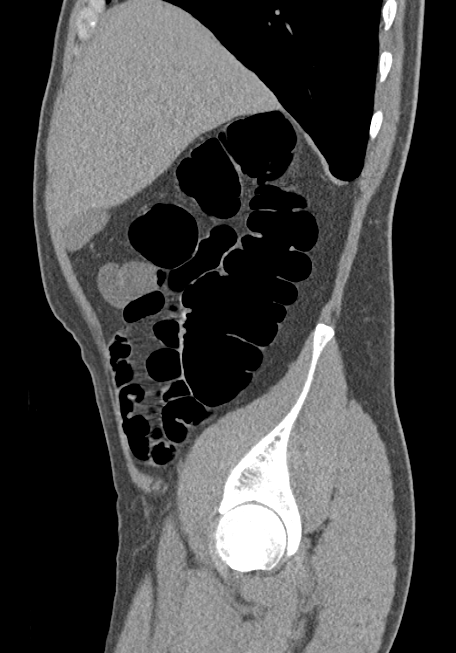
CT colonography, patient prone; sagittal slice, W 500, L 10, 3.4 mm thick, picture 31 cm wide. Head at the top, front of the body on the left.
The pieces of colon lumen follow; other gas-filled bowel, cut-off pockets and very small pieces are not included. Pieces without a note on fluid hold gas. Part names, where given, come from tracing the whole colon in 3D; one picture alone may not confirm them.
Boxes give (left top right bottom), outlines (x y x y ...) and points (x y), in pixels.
The plane lies 9 cm right of the midline. Colon lumen: 4 pieces.
| Part | Place | Width |
| --- | --- | --- |
| transverse colon | (141 205 196 267) | 3.6 cm |
| transverse colon near the hepatic flexure | outline (211 139 216 140 235 173 239 186 238 193 230 198 238 201 237 210 226 217 220 217 203 207 192 194 186 192 182 187 185 181 177 173 183 160 192 160 193 152) | 3.3 cm |
| stretch from the ascending colon to the cecum | outline (263 186 298 198 301 205 288 210 313 219 311 246 286 249 306 256 309 270 298 280 274 275 296 293 290 302 270 301 284 309 281 320 273 322 270 341 260 344 224 332 252 346 260 359 254 369 242 370 249 378 233 396 210 405 195 396 186 376 185 325 194 309 183 296 208 274 229 277 226 257 247 251 246 236 266 238 248 225 251 214 282 209 251 206 265 194 258 191) | 4.0 cm |
| hepatic flexure | (229 112 294 176) | 3.1 cm |